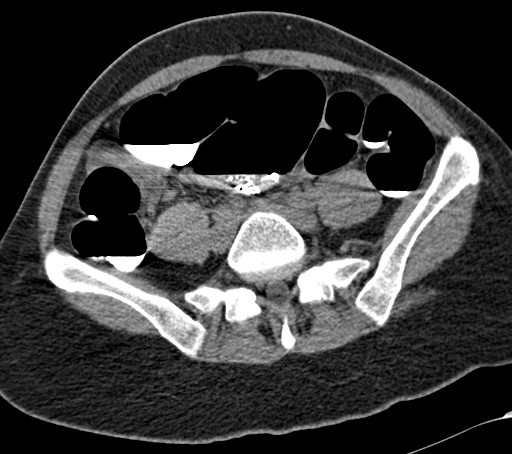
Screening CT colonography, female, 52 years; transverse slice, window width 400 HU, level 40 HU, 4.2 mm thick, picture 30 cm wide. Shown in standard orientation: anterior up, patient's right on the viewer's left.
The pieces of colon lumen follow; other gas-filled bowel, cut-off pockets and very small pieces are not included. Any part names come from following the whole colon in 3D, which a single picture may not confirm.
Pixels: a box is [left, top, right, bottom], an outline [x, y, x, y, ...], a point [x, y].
Position: supine (lying on the back), as the fluid layers on the back side.
Height: about 2 cm below the top of the iliac crests. The open lumen of the colon shows in 6 places.
1. Colon, on the patient's right: [73, 169, 144, 269]; 2.8 cm wide; 10% of it is fluid, tagged bright, near 830 HU, up to 11 mm deep, fluid at [90, 252, 143, 269].
2. Colon, on the patient's right: outline [222, 68, 242, 69, 251, 79, 234, 89, 222, 119, 196, 141, 187, 163, 165, 166, 142, 159, 128, 149, 122, 124, 134, 106, 160, 95, 169, 116, 169, 98, 184, 83]; 3.1 cm wide; about 20% fluid, tagged (1340 HU), up to 15 mm deep, fluid at [125, 141, 196, 166].
3. Colon, across the midline: outline [283, 71, 308, 73, 323, 91, 319, 118, 305, 147, 291, 166, 263, 189, 223, 192, 200, 185, 193, 161, 201, 146, 226, 124, 237, 126, 239, 119, 231, 115, 237, 103, 246, 93]; 4.4 cm wide; about 15% fluid, near 160 HU, up to 13 mm deep, fluid at [195, 171, 282, 193].
4. Colon, on the patient's left: outline [321, 130, 340, 136, 354, 143, 355, 146, 353, 152, 343, 162, 326, 170, 315, 172, 307, 166, 306, 157]; 2.0 cm wide; gas only.
5. Colon, on the patient's left: [327, 94, 362, 132]; 2.0 cm wide; gas-filled, no fluid.
6. Colon, on the patient's left: [364, 96, 432, 196]; 2.5 cm wide; about 5% fluid, tagged bright, near 670 HU, up to 6 mm deep, fluid at [364, 139, 383, 147] and [377, 187, 413, 196].